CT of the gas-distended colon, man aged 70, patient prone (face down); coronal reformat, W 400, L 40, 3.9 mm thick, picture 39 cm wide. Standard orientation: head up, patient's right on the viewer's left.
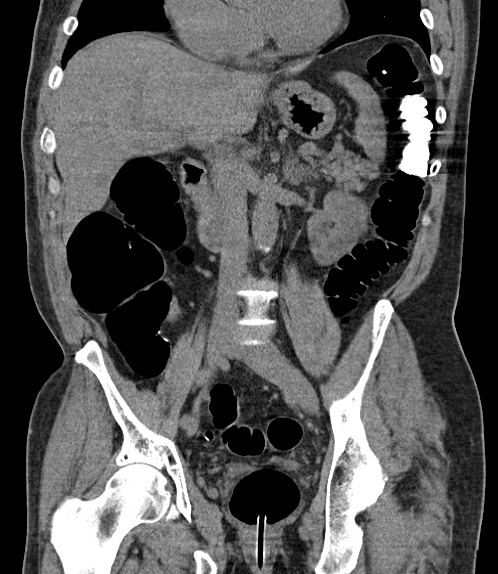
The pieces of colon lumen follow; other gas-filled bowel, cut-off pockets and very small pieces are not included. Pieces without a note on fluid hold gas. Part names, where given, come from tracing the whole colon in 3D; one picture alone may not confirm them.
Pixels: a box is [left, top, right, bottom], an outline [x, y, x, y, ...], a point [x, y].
9 separate pieces of colon lumen.
1. Cecum-ascending junction, on the patient's right: [68, 214, 162, 311]; 4.9 cm wide.
2. Cecum, on the patient's right: outline [159, 283, 167, 290, 168, 298, 163, 314, 154, 325, 153, 336, 165, 343, 168, 351, 162, 368, 145, 375, 133, 367, 114, 338, 109, 317]; 3.4 cm wide.
3. Transverse colon near the right colic (hepatic) flexure, on the patient's right: outline [147, 161, 159, 164, 161, 167, 154, 173, 166, 171, 170, 176, 168, 181, 177, 189, 177, 199, 170, 205, 178, 207, 179, 222, 184, 231, 180, 243, 172, 248, 159, 245, 138, 229, 135, 221, 130, 223, 126, 219, 128, 211, 122, 211, 117, 204, 125, 196, 124, 191, 116, 197, 112, 194, 113, 183, 121, 172, 133, 163]; 3.6 cm wide.
4. Sigmoid colon, near the midline: [210, 386, 235, 427]; 1.8 cm wide.
5. Sigmoid colon, near the midline: [230, 429, 263, 453]; 1.5 cm wide.
6. Rectum, near the midline: [231, 472, 298, 523]; 2.6 cm wide.
7. Sigmoid colon, on the patient's left: [268, 420, 300, 448]; 2.2 cm wide.
8. Descending colon, on the patient's left: outline [377, 241, 387, 251, 391, 251, 391, 246, 399, 250, 402, 255, 399, 258, 385, 259, 384, 269, 377, 268, 376, 273, 368, 277, 368, 281, 359, 278, 357, 283, 363, 286, 361, 293, 354, 291, 353, 294, 356, 296, 347, 297, 350, 302, 345, 310, 337, 312, 331, 300, 338, 300, 342, 296, 339, 293, 325, 292, 331, 270, 336, 269, 344, 273, 346, 269, 339, 262, 346, 257, 356, 262, 358, 258, 353, 252, 359, 246, 368, 252, 368, 244, 373, 244, 376, 251, 380, 252]; 1.8 cm wide.
9. Descending colon running into the left colic (splenic) flexure, on the patient's left: outline [388, 45, 407, 54, 415, 70, 413, 84, 421, 88, 407, 94, 425, 100, 426, 114, 422, 118, 432, 125, 426, 141, 427, 174, 417, 178, 422, 183, 416, 184, 421, 195, 415, 207, 414, 225, 406, 231, 410, 237, 402, 238, 401, 243, 381, 234, 381, 226, 372, 215, 378, 200, 393, 203, 381, 189, 403, 172, 399, 165, 404, 159, 404, 148, 411, 142, 411, 132, 405, 127, 407, 120, 400, 108, 405, 96, 395, 92, 392, 84, 382, 82, 391, 75, 389, 71, 384, 68, 372, 74, 368, 68, 369, 60]; 2.5 cm wide; fluid fills about 35%, tagged (2450 HU), fluid at [399, 94, 432, 178].